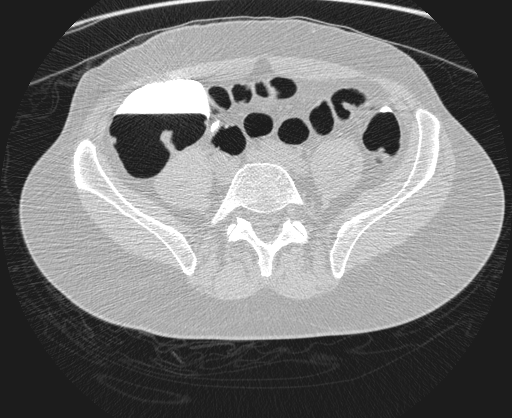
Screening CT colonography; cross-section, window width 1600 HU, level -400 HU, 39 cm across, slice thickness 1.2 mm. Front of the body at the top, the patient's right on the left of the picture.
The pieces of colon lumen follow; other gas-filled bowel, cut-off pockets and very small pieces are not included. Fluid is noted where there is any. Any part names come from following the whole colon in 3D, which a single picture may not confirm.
In pixels: boxes by their left, top, right and bottom edges, outlines as x,y pairs in turn, points as (x, y).
Position: prone, as the fluid layers on the anterior side.
Height: about 3 cm below the iliac crests. 2 separate pieces of colon lumen.
1. Loop of colon, on the patient's right: (l=110, t=80, r=208, b=177); 3.9 cm wide; fluid fills about 40%, contrast-tagged, about 1230 HU, up to 29 mm deep, fluid at (l=116, t=80, r=208, b=117).
2. Loop of colon, on the patient's left: (l=363, t=113, r=399, b=154); 2.4 cm wide; gas-filled; some tagged residue lies along the wall.